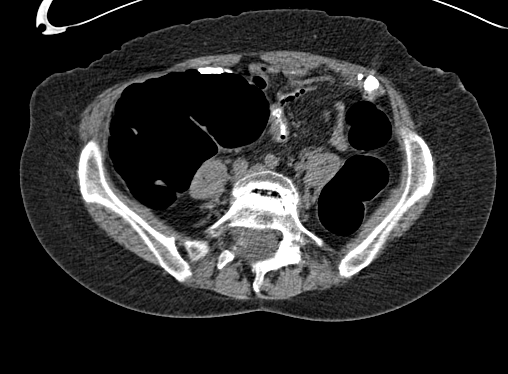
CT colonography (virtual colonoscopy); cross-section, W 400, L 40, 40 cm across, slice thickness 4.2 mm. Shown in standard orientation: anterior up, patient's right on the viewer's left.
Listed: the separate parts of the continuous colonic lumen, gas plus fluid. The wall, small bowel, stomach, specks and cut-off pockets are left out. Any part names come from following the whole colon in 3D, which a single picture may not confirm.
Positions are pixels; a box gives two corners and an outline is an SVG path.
The fluid lies against the anterior wall of the bowel, so the patient is prone (face down).
Height: about 2 cm below the iliac crests. The open lumen of the colon shows in 3 places.
Stretch from the ascending colon to the cecum, on the patient's right, at outline M202 68H220L260 91L267 105L265 123L250 141L227 146L216 138L206 122L189 112L187 119L216 150L198 164L183 190L161 177L152 179L151 186L164 188L172 195L169 202L154 206L132 191L112 158L114 119L134 137L139 135L136 126L116 113V106L120 100L130 101L123 93L132 85L174 73L198 75Z: 5.0 cm wide, under 5% fluid, contrast-tagged, about 1080 HU, up to 5 mm deep, fluid at x1=198 y1=68 x2=225 y2=74. Sigmoid-descending junction, on the patient's left, at outline M360 156L378 161L385 169L386 180L371 197L356 199L362 205L359 224L350 232L338 233L321 220L319 199L324 188L347 161Z: 3.2 cm wide, gas-filled, no fluid. Sigmoid colon, on the patient's left, at x1=347 y1=103 x2=389 y2=148: 2.7 cm wide, no fluid.